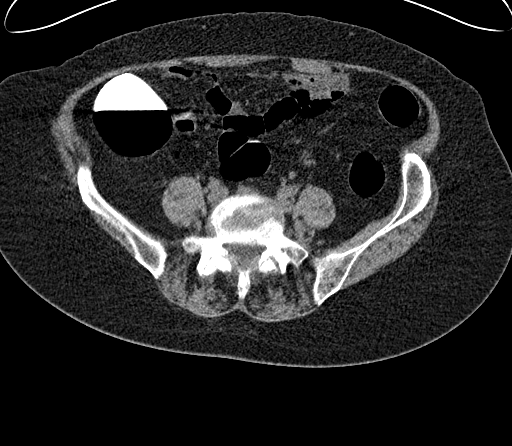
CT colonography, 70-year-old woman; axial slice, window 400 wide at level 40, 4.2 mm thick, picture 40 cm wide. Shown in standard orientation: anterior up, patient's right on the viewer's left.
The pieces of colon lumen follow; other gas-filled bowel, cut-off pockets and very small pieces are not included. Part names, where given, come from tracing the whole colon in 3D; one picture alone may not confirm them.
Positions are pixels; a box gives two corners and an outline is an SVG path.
Patient prone (face down): fluid settles along the anterior wall.
Height: about 3 cm below the top of the iliac crests. The open lumen of the colon shows in 4 places.
1. Colon, on the patient's right: x1=95 y1=74 x2=170 y2=154; 5.2 cm wide; fluid fills about 45%, contrast-tagged, about 780 HU, up to 31 mm deep, fluid at x1=95 y1=74 x2=166 y2=113.
2. Colon, near the midline: x1=224 y1=144 x2=268 y2=177; 2.3 cm wide; gas only.
3. Colon, on the patient's left: x1=351 y1=156 x2=382 y2=194; 2.0 cm wide; no fluid.
4. Colon, on the patient's left: x1=380 y1=87 x2=416 y2=124; 2.6 cm wide; filled with gas.